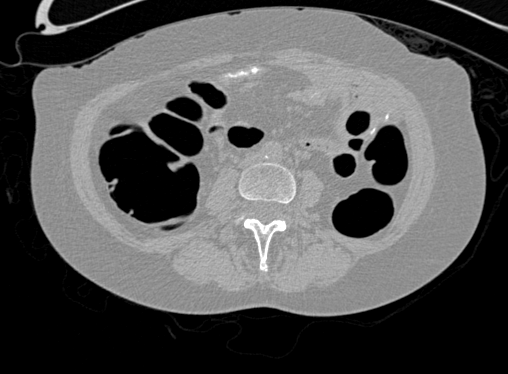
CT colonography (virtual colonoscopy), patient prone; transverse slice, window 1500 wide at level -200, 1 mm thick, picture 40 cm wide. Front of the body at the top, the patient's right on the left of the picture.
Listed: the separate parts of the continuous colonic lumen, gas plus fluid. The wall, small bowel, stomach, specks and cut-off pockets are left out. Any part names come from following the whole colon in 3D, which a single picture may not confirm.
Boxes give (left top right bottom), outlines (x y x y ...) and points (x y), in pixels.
Level: about 2 cm above the iliac crests. Colon lumen: 6 pieces.
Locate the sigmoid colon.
On the patient's left, (365 126 407 184), 2.5 cm wide, gas only.
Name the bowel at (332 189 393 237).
Descending colon, 3.4 cm wide, no fluid.
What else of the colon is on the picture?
Ascending colon, on the patient's right, (99 131 198 222), 4.3 cm wide, gas-filled, no fluid.
Ascending colon near the cecum, on the patient's right, (110 126 129 134), 0.5 cm wide, gas only.
Ascending colon near the cecum, on the patient's right, outline (162 113 189 123 198 129 202 138 202 144 196 153 188 155 180 152 151 129 149 123 153 117), 2.3 cm wide, gas only.
Cecum near the ascending colon, on the patient's right, (167 98 201 120), 1.4 cm wide, filled with gas.